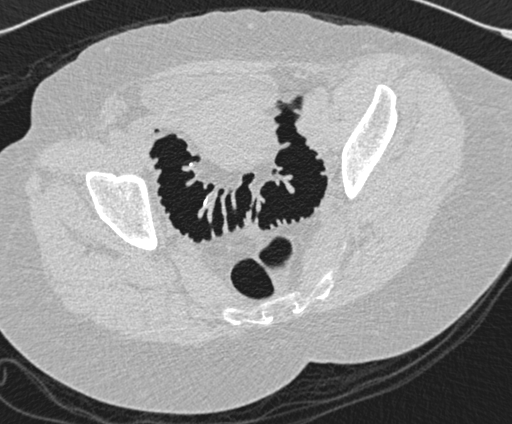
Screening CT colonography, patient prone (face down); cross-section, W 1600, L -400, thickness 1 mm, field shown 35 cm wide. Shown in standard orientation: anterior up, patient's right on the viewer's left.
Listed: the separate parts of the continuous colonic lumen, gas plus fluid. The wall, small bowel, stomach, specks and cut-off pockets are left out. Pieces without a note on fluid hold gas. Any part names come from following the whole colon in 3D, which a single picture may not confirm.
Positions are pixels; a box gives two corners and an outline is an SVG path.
Level: about 10 cm below the top of the iliac crests. The open lumen of the colon shows in 5 places.
1. Colonic loop, on the patient's right: outline M169 135L182 140L186 144L185 150L192 157H198L197 161L191 160L180 167L183 172L193 173L185 181V187L196 181L202 184L204 190L209 184L213 186L197 210L199 220L206 210V220L210 225L212 223L219 190H223L219 195L223 219L221 233L216 234L211 227L209 239L203 237L196 241L188 232L183 234L175 227L170 219L171 213L161 202L163 198L158 192L161 186L158 179L162 169L155 167L159 158L152 157L150 152L157 140Z; 2.2 cm wide; gas-filled; some tagged residue lies along the wall.
2. Colonic loop, near the midline: outline M250 173L253 174V176L247 184V188L250 192V203L248 205L249 208L244 213L241 227L236 223L230 230L227 220L228 213L226 208V197L229 194L230 205L231 209L234 211V214L237 209L236 191L242 185L243 177Z; 1.1 cm wide.
3. Colonic loop, near the midline: x1=231 y1=259 x2=272 y2=298; 2.2 cm wide.
4. Colonic loop, near the midline: outline M285 106L296 115L295 131L304 138L308 149L316 153L314 158L321 160L324 169L319 174L326 177V185L318 204L312 207L308 216L300 215L297 221L291 218L290 222L277 217L276 225L270 222L269 228H262L258 217L262 204L266 202L261 194L262 187L270 181L278 187L281 181L289 194L295 192L290 182L294 176L280 173L283 167L275 162L278 153L291 144L288 140L280 142L277 133L280 123L275 118Z; 2.1 cm wide.
5. Colonic loop, near the midline: x1=260 y1=238 x2=290 y2=265; 1.4 cm wide.
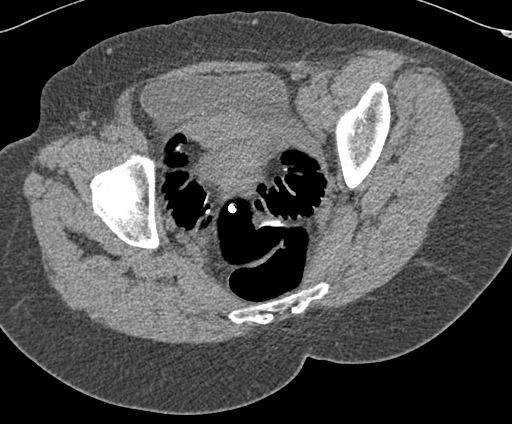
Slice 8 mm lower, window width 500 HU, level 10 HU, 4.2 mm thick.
6 separate pieces of colon lumen.
1. Colonic loop, on the patient's right: outline M175 173L183 174L185 177L181 183L176 185L174 193H180L193 183L199 187L204 194L200 209H205L190 225L179 223L173 212L175 206L169 205L172 195H168L170 192L165 187L170 175Z; 1.8 cm wide.
2. Colonic loop, on the patient's right: x1=169 y1=135 x2=185 y2=146; 0.5 cm wide.
3. Colonic loop, on the patient's right: x1=169 y1=154 x2=183 y2=164; 0.5 cm wide.
4. Colonic loop, near the midline: outline M236 202L242 204L246 210V220L254 232L261 229L265 223L281 225L278 226L281 231L277 240L263 253L244 260L230 258L225 252L223 243L222 214L226 206L230 214H235L239 209Z; 2.3 cm wide; fluid fills about 5%, contrast-tagged, about 320 HU, up to 3 mm deep, fluid at x1=263 y1=223 x2=281 y2=227.
5. Colonic loop, near the midline: outline M295 231L304 236L302 266L297 283L267 298L249 299L238 294L230 284L232 275L240 270L258 268L278 251H286L291 246L285 242L286 238L289 233Z; 2.4 cm wide.
6. Colonic loop, near the midline: outline M294 153L310 162L314 166L312 171L319 174L324 183L321 187L322 194L317 196L319 200L317 205L313 202L309 205L311 212L307 214L296 211L292 216L288 212L282 214L279 211H273L267 199L260 193V187H264V194L271 197L272 191L278 195L281 194L280 185H282L288 194L295 198L298 195L297 192L287 182L286 176L302 178L306 176V172L298 167L299 162H286L285 155Z; 1.7 cm wide.
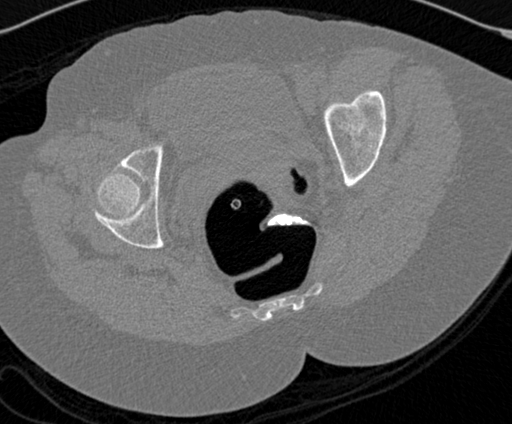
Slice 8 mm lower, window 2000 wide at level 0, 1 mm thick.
The open lumen of the colon shows in 2 places.
1. Colonic loop, across the midline: outline M240 183L251 184L269 201L268 212L258 223L261 232L279 214L298 217L313 230L314 245L307 269L296 287L258 299L245 298L236 291L237 282L280 264L284 257L280 251L236 274H229L218 265L207 238L208 212L217 197Z; 3.6 cm wide; 5% of it is fluid, contrast-tagged, about 1740 HU, up to 10 mm deep, fluid at x1=269 y1=214 x2=308 y2=227.
2. Colonic loop, near the midline: x1=292 y1=170 x2=305 y2=192; 0.6 cm wide.